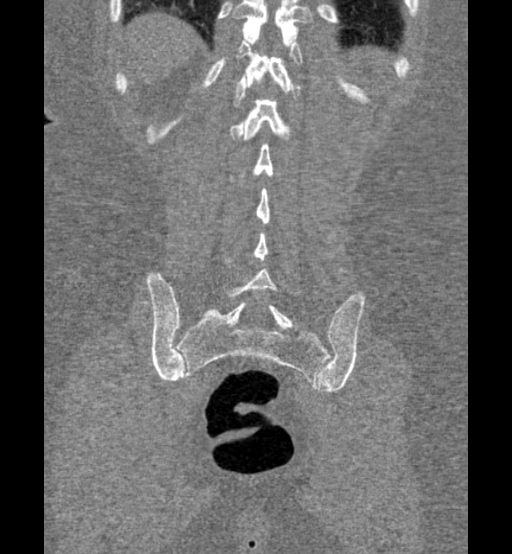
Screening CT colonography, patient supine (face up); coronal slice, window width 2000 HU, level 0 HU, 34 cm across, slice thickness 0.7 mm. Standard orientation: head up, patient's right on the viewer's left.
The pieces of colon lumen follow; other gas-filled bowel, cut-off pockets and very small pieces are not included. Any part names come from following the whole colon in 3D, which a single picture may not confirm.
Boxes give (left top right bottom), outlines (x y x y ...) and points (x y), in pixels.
One piece of colon lumen.
Stretch from the rectum to the sigmoid colon, near the midline, at outline (247 371 252 374 259 371 274 378 276 395 269 396 263 404 238 401 232 411 239 416 261 415 268 426 282 428 292 445 285 463 254 472 223 468 214 451 220 445 250 438 263 425 228 428 211 436 206 414 211 396 226 378): 2.7 cm wide, gas only.